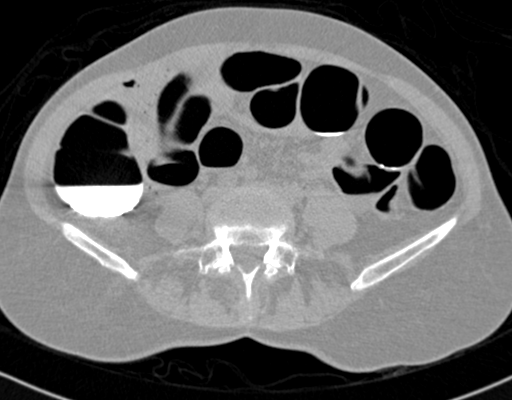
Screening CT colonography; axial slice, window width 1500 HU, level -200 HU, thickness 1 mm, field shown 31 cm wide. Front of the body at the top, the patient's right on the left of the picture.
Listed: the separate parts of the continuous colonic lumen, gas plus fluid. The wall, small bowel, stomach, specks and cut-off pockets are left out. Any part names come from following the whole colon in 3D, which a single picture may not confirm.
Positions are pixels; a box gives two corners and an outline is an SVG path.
Patient supine (lying on the back): fluid settles along the back wall.
Level: about 1 cm below the top of the iliac crests. 5 separate pieces of colon lumen.
| Part | Side | Place | Width | Content |
| --- | --- | --- | --- | --- |
| colon | on the patient's right | x1=54 y1=116 x2=141 y2=217 | 4.3 cm | about 35% fluid, tagged bright, near 1720 HU, up to 22 mm deep, fluid at x1=56 y1=182 x2=141 y2=217 |
| colon | on the patient's right | x1=94 y1=102 x2=124 y2=122 | 1.0 cm | gas-filled, no fluid |
| colon | on the patient's left | x1=301 y1=66 x2=357 y2=136 | 3.3 cm | about 5% fluid, tagged bright, near 840 HU, up to 4 mm deep, fluid at x1=315 y1=131 x2=344 y2=136 |
| colon | on the patient's left | x1=366 y1=109 x2=421 y2=166 | 3.3 cm | gas-filled, no fluid |
| colon | on the patient's left | x1=409 y1=145 x2=454 y2=208 | 2.0 cm | gas-filled, no fluid |